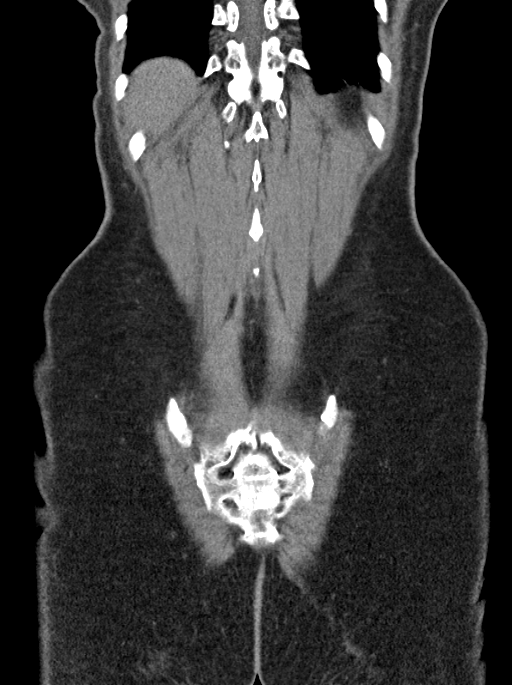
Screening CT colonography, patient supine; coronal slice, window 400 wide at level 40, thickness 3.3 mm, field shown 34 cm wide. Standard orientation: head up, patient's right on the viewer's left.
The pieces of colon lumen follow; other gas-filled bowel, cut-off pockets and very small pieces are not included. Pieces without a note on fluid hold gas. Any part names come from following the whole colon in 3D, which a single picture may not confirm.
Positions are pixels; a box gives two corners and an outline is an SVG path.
Colon lumen: one piece.
1. Rectosigmoid region, near the midline: x1=234 y1=519 x2=277 y2=532; 0.8 cm wide; fluid-filled, almost no gas, tagged bright, near 240 HU.